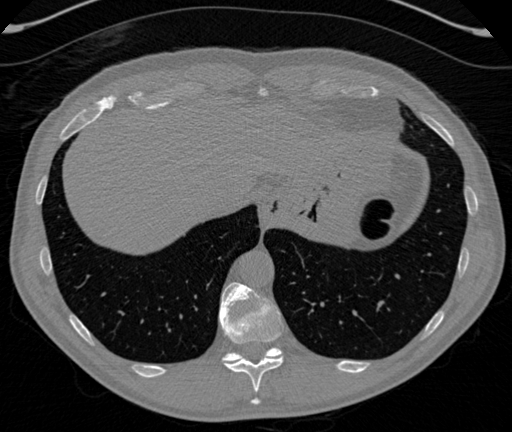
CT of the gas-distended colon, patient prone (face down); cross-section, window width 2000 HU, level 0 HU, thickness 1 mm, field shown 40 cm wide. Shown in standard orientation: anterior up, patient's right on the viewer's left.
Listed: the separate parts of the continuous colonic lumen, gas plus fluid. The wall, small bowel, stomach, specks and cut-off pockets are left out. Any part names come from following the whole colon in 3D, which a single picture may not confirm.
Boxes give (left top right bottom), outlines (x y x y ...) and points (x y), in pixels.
The slice lies about 17 cm above the iliac crests. One piece of colon lumen.
1. Splenic flexure, on the patient's left: (361 200 392 238); 1.5 cm wide; no fluid.
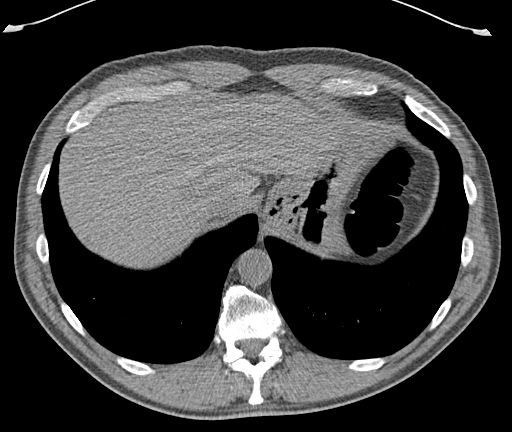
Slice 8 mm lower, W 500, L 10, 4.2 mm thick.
Colon lumen: one piece.
1. Splenic flexure, on the patient's left: outline (394 153 403 154 409 161 402 164 406 169 403 176 405 182 390 181 400 187 397 193 382 193 400 204 399 219 392 223 397 230 385 244 373 245 371 251 363 253 351 242 348 216 357 212 352 206 368 179); 3.2 cm wide; gas only.
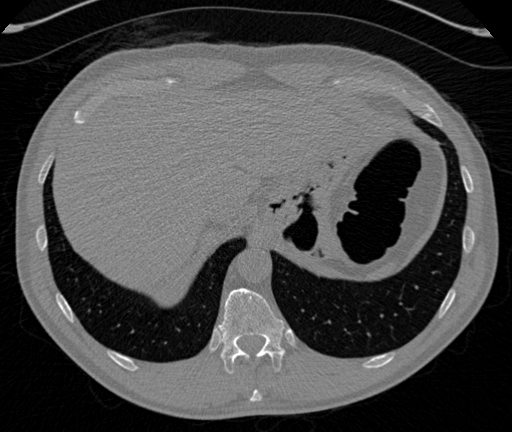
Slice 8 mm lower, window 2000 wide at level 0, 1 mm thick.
One piece of colon lumen.
1. Splenic flexure, on the patient's left: outline (399 140 416 148 420 163 412 184 405 188 406 195 397 198 404 207 399 234 382 255 365 263 357 262 344 249 337 224 343 221 346 212 359 213 349 203 358 199 354 185 360 173 384 148); 3.7 cm wide; gas only.